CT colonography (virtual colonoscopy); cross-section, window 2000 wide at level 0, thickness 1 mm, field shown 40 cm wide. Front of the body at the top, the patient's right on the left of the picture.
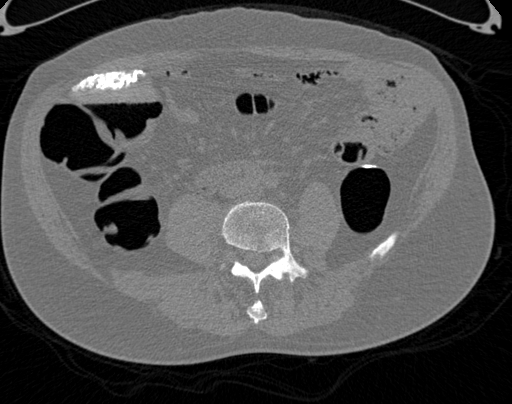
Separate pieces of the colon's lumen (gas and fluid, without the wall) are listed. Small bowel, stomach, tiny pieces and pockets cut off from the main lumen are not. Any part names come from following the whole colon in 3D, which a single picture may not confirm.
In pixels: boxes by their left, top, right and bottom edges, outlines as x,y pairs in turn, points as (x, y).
The fluid lies against the front wall of the bowel, so the patient is prone (face down).
Height: at the iliac crests. Colon lumen: 8 pieces.
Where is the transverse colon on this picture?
Near the midline, (l=236, t=94, r=252, b=112), 1.1 cm wide, gas only; near the midline, (l=254, t=95, r=267, b=112), 0.9 cm wide, no fluid.
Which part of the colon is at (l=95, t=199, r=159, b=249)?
Ascending colon near the cecum, 3.0 cm wide, no fluid.
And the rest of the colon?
Cecum near the ascending colon, on the patient's right, outline (111,72,118,73,112,78,125,82,149,80,160,112,148,117,137,134,127,137,115,127,113,137,107,123,88,105,73,103,88,115,100,140,113,152,101,164,76,169,68,167,67,156,58,162,47,157,40,140,48,113,67,100,83,80), 3.9 cm wide, 30% of it is fluid, contrast-tagged, about 300 HU, up to 27 mm deep, fluid at (l=61, t=72, r=158, b=106).
Cecum-ascending junction, on the patient's right, (l=83, t=174, r=103, b=180), 0.4 cm wide, no fluid.
Cecum-ascending junction, on the patient's right, outline (120,168,130,168,134,171,140,179,139,183,124,188,101,200,99,198,101,185), 1.6 cm wide, gas-filled, no fluid.
Cecum-ascending junction, on the patient's right, (l=107, t=153, r=123, b=165), 0.4 cm wide, no fluid.
Descending colon near the sigmoid colon, on the patient's left, (l=341, t=168, r=389, b=231), 3.7 cm wide, gas, with bright residue at its wall.